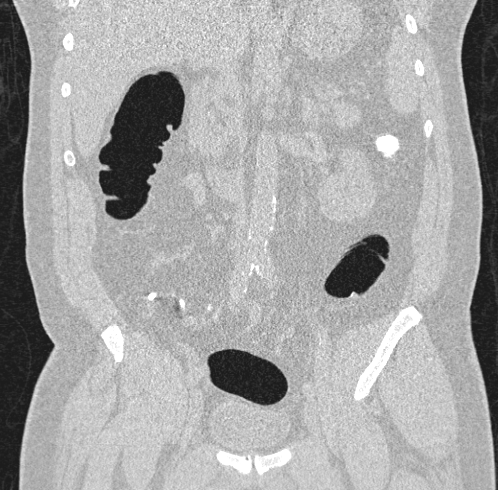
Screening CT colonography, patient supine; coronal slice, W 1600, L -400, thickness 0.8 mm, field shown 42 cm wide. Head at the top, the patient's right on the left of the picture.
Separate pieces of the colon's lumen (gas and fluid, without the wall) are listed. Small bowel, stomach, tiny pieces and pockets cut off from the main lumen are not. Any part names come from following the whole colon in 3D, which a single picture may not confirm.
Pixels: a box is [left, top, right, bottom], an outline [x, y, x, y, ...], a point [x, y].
The open lumen of the colon shows in 4 places.
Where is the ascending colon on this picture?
On the patient's right, outline [160, 72, 171, 73, 180, 85, 180, 121, 176, 128, 170, 123, 165, 125, 169, 135, 157, 146, 161, 156, 151, 164, 155, 170, 145, 180, 149, 186, 145, 202, 131, 217, 116, 218, 106, 211, 106, 202, 120, 198, 103, 191, 100, 172, 112, 169, 100, 161, 99, 155, 112, 139, 116, 114, 130, 87, 140, 78], 4.4 cm wide, gas only.
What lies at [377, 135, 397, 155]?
Descending colon, 1.4 cm wide, fluid-filled, almost no gas, contrast-tagged, about 1350 HU.
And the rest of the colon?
Upper rectum or lowest sigmoid colon, near the midline, [208, 349, 286, 404], 3.5 cm wide, no fluid.
Junction of the sigmoid and descending colon, on the patient's left, outline [374, 235, 382, 237, 387, 243, 387, 256, 385, 258, 380, 253, 376, 253, 384, 265, 373, 282, 366, 290, 351, 291, 347, 296, 329, 293, 325, 283, 333, 269, 351, 252, 351, 249, 358, 245, 366, 245, 363, 239], 3.2 cm wide, no fluid.